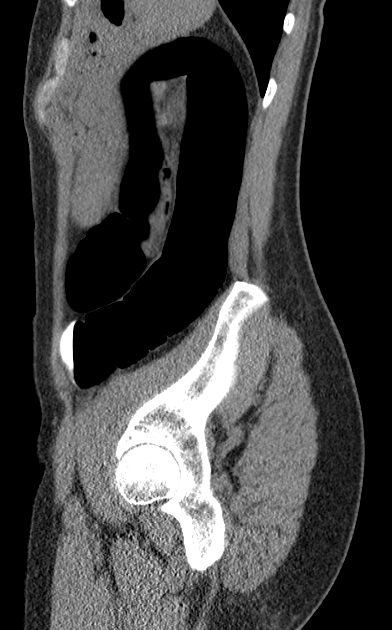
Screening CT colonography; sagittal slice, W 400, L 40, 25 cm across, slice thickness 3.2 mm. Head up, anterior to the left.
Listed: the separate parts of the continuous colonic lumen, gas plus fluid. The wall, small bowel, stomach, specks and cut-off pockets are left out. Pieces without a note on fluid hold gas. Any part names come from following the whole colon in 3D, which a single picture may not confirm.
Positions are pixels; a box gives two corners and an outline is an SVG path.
Patient prone (lying on the front): fluid settles along the front wall.
The plane lies 7 cm left of the midline. The open lumen of the colon shows in 3 places.
| Part | Place | Width | Content |
| --- | --- | --- | --- |
| stretch from the sigmoid-descending junction to the splenic flexure | outline M187 40L202 41L227 57L237 75L244 106L239 181L225 238L223 277L208 302L181 328L170 334L164 331L160 343L152 348L146 346L145 353L127 364L119 365L110 356L111 368L89 380L83 379L62 356V336L71 322L86 325L88 315L123 303L163 257L177 204L183 144L194 115L189 71L149 77L142 90V111L137 112L127 87L149 56Z | 4.2 cm | a little fluid, tagged bright, near 760 HU, up to 10 mm deep, fluid at x1=61 y1=322 x2=76 y2=371 |
| transverse colon | x1=68 y1=214 x2=143 y2=310 | 4.0 cm | gas |
| transverse colon | outline M140 136L148 138L156 151L154 165L150 169L154 198L149 206L140 213L141 224L123 211L127 183L136 162L137 144Z | 1.9 cm | gas |